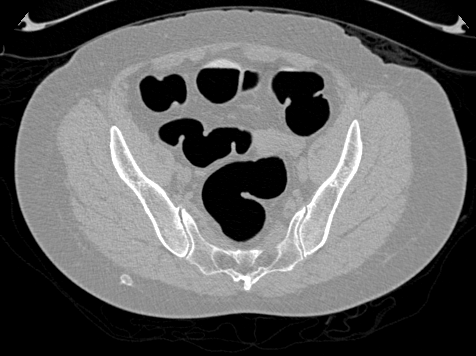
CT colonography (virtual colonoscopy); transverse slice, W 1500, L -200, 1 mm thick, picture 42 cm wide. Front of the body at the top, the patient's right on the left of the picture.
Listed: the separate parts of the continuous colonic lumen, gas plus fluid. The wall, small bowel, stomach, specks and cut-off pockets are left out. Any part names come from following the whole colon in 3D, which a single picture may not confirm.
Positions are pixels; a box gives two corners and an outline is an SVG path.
Position: prone, as the fluid layers on the front side.
Height: about 8 cm below the iliac crests. Colon lumen: 6 pieces.
1. Sigmoid colon, on the patient's right: x1=140 y1=75 x2=185 y2=111; 2.6 cm wide; no fluid.
2. Sigmoid colon, on the patient's right: outline M181 119L198 121L202 126L201 134L204 137L219 128H236L247 132L250 136L249 145L244 152L239 153L236 150V142L232 140L227 154L205 166L195 165L183 151L184 134H180L173 145L163 140L159 134L163 125Z; 2.6 cm wide; no fluid.
3. Sigmoid colon, near the midline: x1=197 y1=61 x2=238 y2=102; 3.4 cm wide; about 15% fluid, tagged bright, near 250 HU, up to 7 mm deep, fluid at x1=206 y1=61 x2=237 y2=68.
4. Sigmoid colon near the rectum, across the midline: outline M271 157L283 163L284 188L269 198L248 191L239 193L242 198L262 207L264 219L254 235L236 240L224 233L205 207L204 184L228 164Z; 3.6 cm wide; gas-filled, no fluid.
5. Sigmoid colon, near the midline: x1=243 y1=71 x2=257 y2=89; 1.1 cm wide; filled with gas.
6. Sigmoid colon, on the patient's left: x1=272 y1=68 x2=328 y2=135; 3.3 cm wide; gas only.
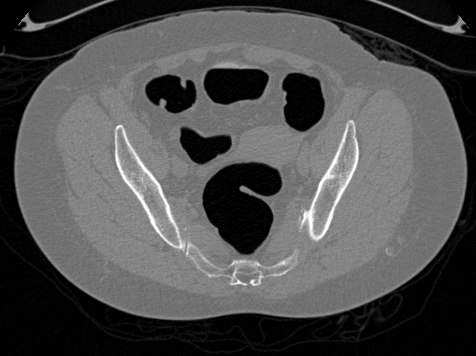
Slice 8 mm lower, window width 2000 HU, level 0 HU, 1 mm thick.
Colon lumen: 5 pieces.
1. Sigmoid colon, on the patient's right: x1=146 y1=75 x2=195 y2=112; 2.1 cm wide; gas-filled, no fluid.
2. Sigmoid colon, on the patient's right: outline M182 128L193 131L203 138L218 136L229 137L230 145L225 151L218 152L214 157L203 163L194 161L181 143L180 138Z; 2.2 cm wide; filled with gas.
3. Sigmoid colon near the rectum, near the midline: x1=203 y1=163 x2=280 y2=253; 4.6 cm wide; gas only.
4. Sigmoid colon, near the midline: x1=204 y1=63 x2=267 y2=103; 3.5 cm wide; fluid fills about 10%, tagged (240 HU), up to 6 mm deep, fluid at x1=215 y1=63 x2=246 y2=69.
5. Sigmoid colon, on the patient's left: x1=283 y1=73 x2=323 y2=130; 3.2 cm wide; filled with gas.
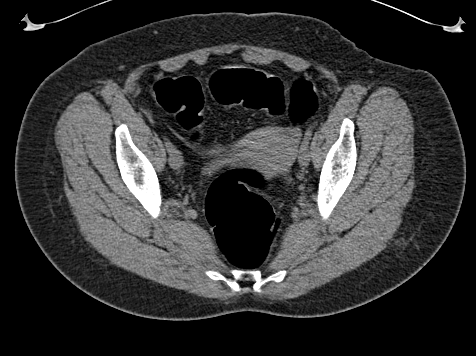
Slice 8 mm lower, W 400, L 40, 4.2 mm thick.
4 separate pieces of colon lumen.
1. Sigmoid colon, on the patient's right: outline M184 77H190L198 83L202 98L200 109L198 111L194 107L192 108L198 120L191 125L185 124L179 119L181 113L189 109L185 103L182 102L174 110H169L159 102L156 92V85L161 81L167 79L175 82Z; 2.3 cm wide; gas-filled, no fluid.
2. Sigmoid colon near the rectum, near the midline: x1=206 y1=172 x2=273 y2=266; 4.7 cm wide; gas only.
3. Sigmoid colon, near the midline: x1=211 y1=70 x2=281 y2=110; 2.9 cm wide; gas-filled, no fluid.
4. Sigmoid colon, on the patient's left: x1=291 y1=83 x2=315 y2=118; 1.9 cm wide; no fluid.